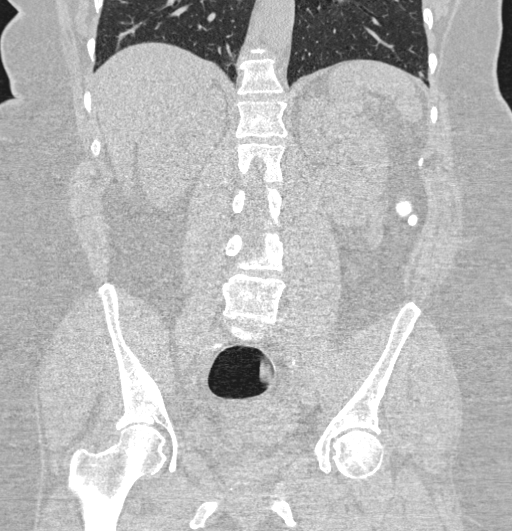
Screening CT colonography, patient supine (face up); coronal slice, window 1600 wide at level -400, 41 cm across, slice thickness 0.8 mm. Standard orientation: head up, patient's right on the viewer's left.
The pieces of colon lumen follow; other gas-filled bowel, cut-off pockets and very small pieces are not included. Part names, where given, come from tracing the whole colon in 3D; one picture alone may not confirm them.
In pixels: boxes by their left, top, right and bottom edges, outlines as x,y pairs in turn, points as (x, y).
Colon lumen: 2 pieces.
Colonic loop, near the midline, at (l=208, t=346, r=265, b=398): 3.8 cm wide, filled with gas. Colonic loop, on the patient's left, at outline (402,195,410,197,410,214,414,215,417,218,414,224,409,223,407,216,399,215,396,211,398,199): 1.2 cm wide, filled with fluid, contrast-tagged, about 660 HU.